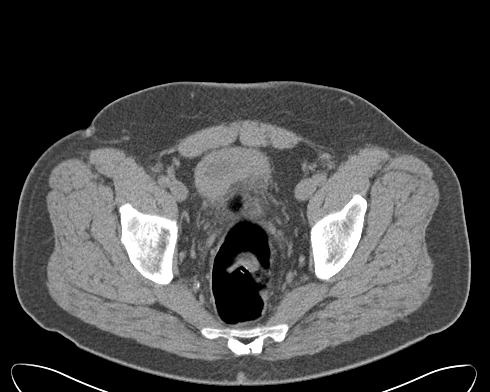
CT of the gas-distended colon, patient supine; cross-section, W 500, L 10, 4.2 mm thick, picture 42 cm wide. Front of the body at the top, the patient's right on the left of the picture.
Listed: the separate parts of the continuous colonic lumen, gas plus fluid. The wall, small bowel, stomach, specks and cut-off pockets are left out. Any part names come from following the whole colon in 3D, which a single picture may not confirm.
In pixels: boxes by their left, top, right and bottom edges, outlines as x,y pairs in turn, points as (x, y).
The slice lies about 11 cm below the iliac crests. Colon lumen: one piece.
1. Rectum near the sigmoid colon, near the midline: outline (248,226,262,235,267,251,264,258,255,249,243,246,229,256,222,271,226,277,238,269,244,275,245,271,241,268,247,271,255,285,261,306,258,315,229,322,223,318,216,303,213,269,216,257,230,234,239,227); 3.5 cm wide; filled with gas.
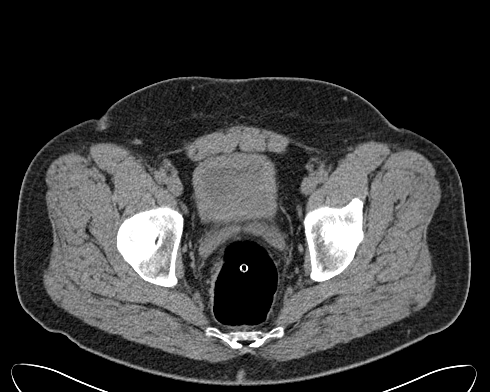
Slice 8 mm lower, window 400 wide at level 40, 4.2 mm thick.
The open lumen of the colon shows in one place.
1. Rectum, near the midline: (l=214, t=245, r=275, b=323); 4.7 cm wide; filled with gas.
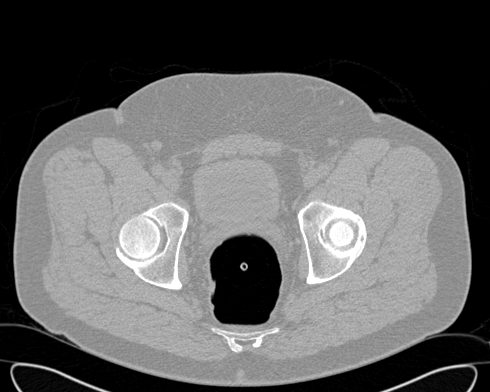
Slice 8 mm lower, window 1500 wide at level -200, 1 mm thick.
One piece of colon lumen.
1. Rectum, near the midline: (l=210, t=236, r=280, b=323); 5.6 cm wide; gas only.